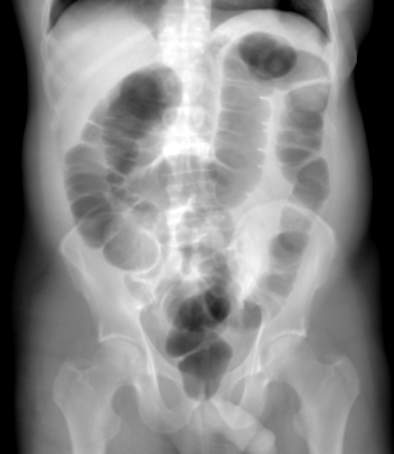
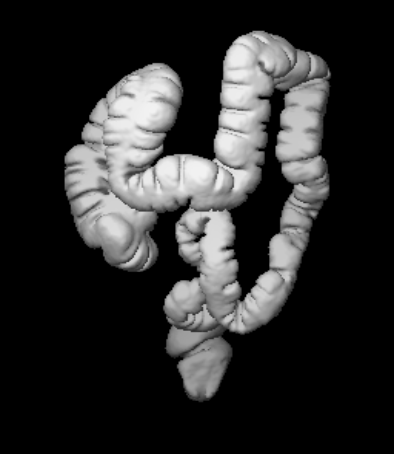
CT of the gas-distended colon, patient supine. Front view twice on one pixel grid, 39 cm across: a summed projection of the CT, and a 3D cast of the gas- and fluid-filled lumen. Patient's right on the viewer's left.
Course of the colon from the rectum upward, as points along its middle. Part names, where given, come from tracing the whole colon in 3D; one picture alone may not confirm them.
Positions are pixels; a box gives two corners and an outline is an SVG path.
Rectum: (x=200, y=391) -> (x=198, y=360) -> (x=192, y=329) -> (x=205, y=318).
Rectosigmoid region: (x=205, y=318) -> (x=213, y=306) -> (x=183, y=315).
Sigmoid colon: (x=183, y=315) -> (x=193, y=294) -> (x=223, y=274) -> (x=195, y=254) -> (x=189, y=221) -> (x=220, y=219) -> (x=217, y=257) -> (x=219, y=291) -> (x=232, y=315) -> (x=260, y=309) -> (x=284, y=282) -> (x=285, y=263).
Junction of the sigmoid and descending colon: (x=285, y=263) -> (x=293, y=242) -> (x=300, y=211) -> (x=309, y=197).
Descending colon: (x=309, y=197) -> (x=307, y=172) -> (x=298, y=139) -> (x=307, y=107) -> (x=316, y=78).
Splenic flexure: (x=316, y=78) -> (x=292, y=68) -> (x=272, y=65).
Transverse colon: (x=272, y=65) -> (x=267, y=53) -> (x=265, y=57) -> (x=242, y=72) -> (x=246, y=110) -> (x=242, y=149) -> (x=232, y=184) -> (x=202, y=186) -> (x=167, y=188) -> (x=130, y=189) -> (x=127, y=152) -> (x=139, y=120) -> (x=151, y=90).
Hepatic flexure: (x=151, y=90) -> (x=139, y=94) -> (x=120, y=117).
Ascending colon: (x=120, y=117) -> (x=106, y=152) -> (x=91, y=187).
Cecum-ascending junction: (x=91, y=187) -> (x=101, y=217).
Cecum: (x=101, y=217) -> (x=126, y=237).
The colon measures 165 cm along its middle. Gas 2,130 mL, fluid 100 mL. Widest in the hepatic flexure, 4.4 cm. Above the top of the iliac crests, the splenic flexure rises 13 cm and the hepatic flexure 10 cm.